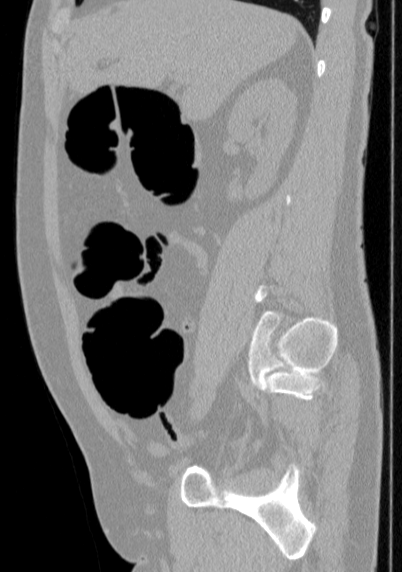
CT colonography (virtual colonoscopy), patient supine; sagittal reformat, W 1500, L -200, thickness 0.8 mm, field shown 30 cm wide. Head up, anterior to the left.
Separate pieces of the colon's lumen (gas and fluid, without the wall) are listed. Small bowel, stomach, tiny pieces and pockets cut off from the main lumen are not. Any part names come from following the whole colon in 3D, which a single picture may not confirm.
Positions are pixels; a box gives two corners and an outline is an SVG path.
The plane lies 5 cm right of the midline. 4 separate pieces of colon lumen.
| Part | Place | Width | Content |
| --- | --- | --- | --- |
| transverse colon running into the right colic (hepatic) flexure | x1=65 y1=86 x2=117 y2=173 | 3.3 cm | no fluid |
| transverse colon | x1=74 y1=222 x2=142 y2=298 | 3.8 cm | filled with gas |
| cecum near the ascending colon | x1=83 y1=298 x2=188 y2=417 | 5.8 cm | a trace of fluid |
| right colic (hepatic) flexure running into the ascending colon | x1=116 y1=87 x2=197 y2=203 | 4.5 cm | gas-filled, no fluid |